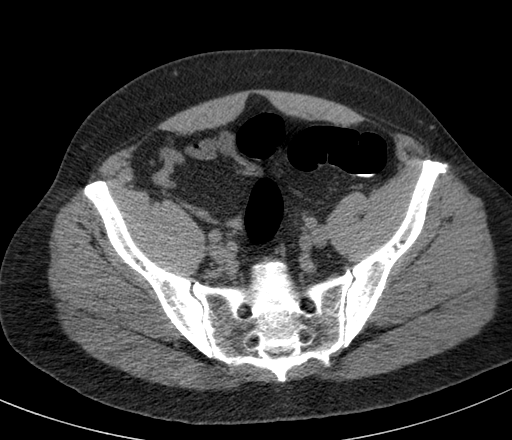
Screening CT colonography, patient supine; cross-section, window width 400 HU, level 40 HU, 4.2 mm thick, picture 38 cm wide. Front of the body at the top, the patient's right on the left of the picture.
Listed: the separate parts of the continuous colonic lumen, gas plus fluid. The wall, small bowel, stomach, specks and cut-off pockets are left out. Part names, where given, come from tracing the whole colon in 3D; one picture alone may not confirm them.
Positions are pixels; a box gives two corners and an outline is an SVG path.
The slice lies about 8 cm below the top of the iliac crests. Colon lumen: 3 pieces.
| Part | Side | Place | Width | Content |
| --- | --- | --- | --- | --- |
| sigmoid colon | near the midline | x1=238 y1=115 x2=283 y2=156 | 2.5 cm | gas-filled, no fluid |
| sigmoid colon near the rectum | near the midline | x1=246 y1=181 x2=281 y2=239 | 2.5 cm | gas only |
| sigmoid colon near the descending colon | on the patient's left | x1=290 y1=128 x2=384 y2=175 | 2.3 cm | gas-filled, no fluid |